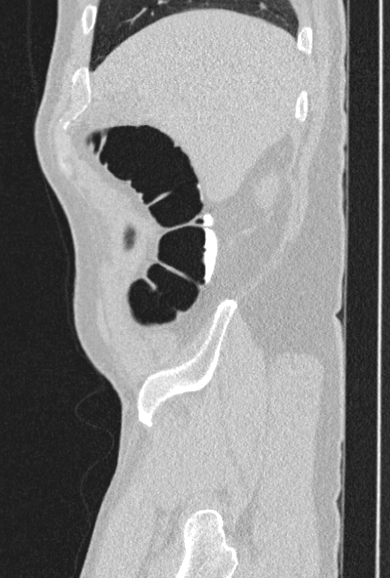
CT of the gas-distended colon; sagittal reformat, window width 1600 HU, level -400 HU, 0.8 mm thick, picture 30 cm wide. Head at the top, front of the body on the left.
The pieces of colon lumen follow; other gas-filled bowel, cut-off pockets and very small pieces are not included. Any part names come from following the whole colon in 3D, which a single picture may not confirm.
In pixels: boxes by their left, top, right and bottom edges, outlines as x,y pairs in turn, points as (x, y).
The fluid lies against the back wall of the bowel, so the patient is supine (lying on the back).
The plane lies 12 cm right of the midline. 4 separate pieces of colon lumen.
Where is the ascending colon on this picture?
Right colic (hepatic) flexure running into the ascending colon, outline (145,125,166,135,172,146,179,148,197,180,200,210,187,221,170,227,161,224,149,208,168,196,170,190,146,203,144,194,132,186,130,178,116,176,108,163,100,160,110,129), 4.4 cm wide, filled with gas; outline (153,264,159,264,166,271,193,282,197,294,185,310,173,308,173,319,160,323,142,323,133,314,129,292,138,280,145,282,152,292,157,290,157,285,148,277,148,271), 2.5 cm wide, no fluid; (l=158, t=226, r=217, b=283), 3.6 cm wide, fluid fills about 25%, tagged bright, near 660 HU, up to 13 mm deep, fluid at (l=202, t=230, r=217, b=282).
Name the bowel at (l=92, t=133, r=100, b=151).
Right colic (hepatic) flexure, 0.6 cm wide, gas only.